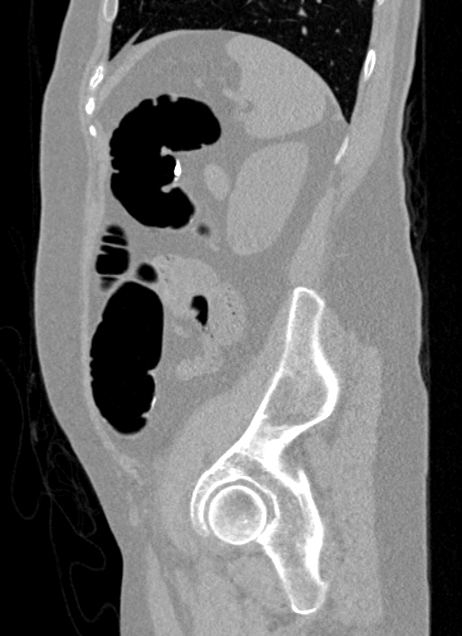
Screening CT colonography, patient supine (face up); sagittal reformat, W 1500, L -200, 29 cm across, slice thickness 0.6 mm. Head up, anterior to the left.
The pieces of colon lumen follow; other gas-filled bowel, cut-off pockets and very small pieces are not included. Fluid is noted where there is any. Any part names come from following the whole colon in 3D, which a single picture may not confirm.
Positions are pixels; a box gives two corners and an outline is an SVG path.
The plane lies 8 cm left of the midline. 5 separate pieces of colon lumen.
Junction of the sigmoid and descending colon at x1=90 y1=282 x2=162 y2=433: 4.2 cm wide. Transverse colon at x1=96 y1=246 x2=127 y2=273: 1.4 cm wide. Transverse colon at x1=103 y1=227 x2=125 y2=245: 0.4 cm wide. Descending colon running into the left colic (splenic) flexure at outline M163 95L171 102L180 97L201 102L219 125L218 137L209 144L201 142L200 147L188 150H172L165 145L159 148L160 156H172L179 161L180 168L178 178L159 190L169 193L178 188L192 206L187 222L179 227L140 222L111 187L112 174L120 172L113 167L115 157L110 153L115 129L142 101L151 100L156 106L158 97Z: 3.1 cm wide, under 5% fluid, tagged bright, near 1980 HU, up to 5 mm deep, fluid at x1=173 y1=161 x2=180 y2=179. Descending colon at x1=139 y1=265 x2=155 y2=281: 0.8 cm wide.